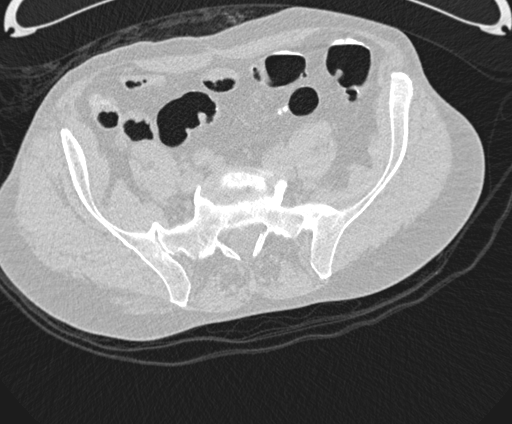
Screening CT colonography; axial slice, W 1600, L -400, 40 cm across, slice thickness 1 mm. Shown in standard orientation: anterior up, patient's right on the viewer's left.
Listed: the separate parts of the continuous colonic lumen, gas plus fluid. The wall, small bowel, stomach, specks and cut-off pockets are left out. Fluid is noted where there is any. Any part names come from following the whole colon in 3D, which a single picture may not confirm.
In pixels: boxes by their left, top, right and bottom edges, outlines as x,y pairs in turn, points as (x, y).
The fluid lies against the anterior wall of the bowel, so the patient is prone.
The slice lies about 6 cm below the iliac crests. 4 separate pieces of colon lumen.
| Part | Side | Place | Width | Content |
| --- | --- | --- | --- | --- |
| sigmoid colon | on the patient's right | outline (189,92,206,95,214,104,214,112,209,117,204,111,199,110,196,113,198,124,184,128,186,135,183,140,174,145,166,144,160,137,157,123,158,114,168,103) | 2.3 cm | gas |
| sigmoid colon | on the patient's left | (l=265, t=51, r=304, b=85) | 2.5 cm | gas |
| sigmoid colon | on the patient's left | (l=289, t=87, r=317, b=114) | 1.9 cm | gas |
| sigmoid colon | on the patient's left | (l=327, t=39, r=369, b=86) | 2.5 cm | about 10% fluid, tagged bright, near 760 HU, up to 5 mm deep, fluid at (l=333, t=39, r=361, b=45) |